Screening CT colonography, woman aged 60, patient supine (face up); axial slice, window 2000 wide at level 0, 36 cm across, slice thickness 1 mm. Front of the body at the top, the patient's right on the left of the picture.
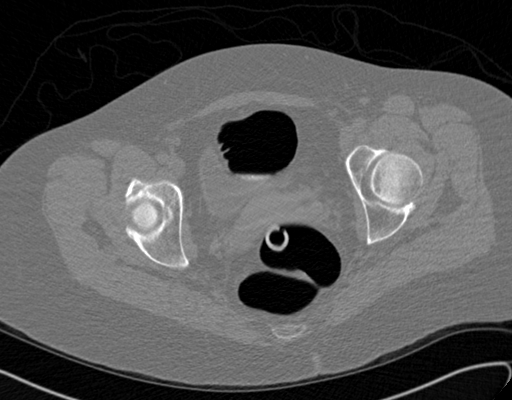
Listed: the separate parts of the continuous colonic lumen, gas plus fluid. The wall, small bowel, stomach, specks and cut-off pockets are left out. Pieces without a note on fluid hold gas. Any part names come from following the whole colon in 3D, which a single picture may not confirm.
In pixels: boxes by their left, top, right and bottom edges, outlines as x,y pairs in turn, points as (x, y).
Height: about 13 cm below the top of the iliac crests. 3 separate pieces of colon lumen.
| Part | Side | Place | Width | Content |
| --- | --- | --- | --- | --- |
| colonic loop | near the midline | (l=218, t=111, r=296, b=172) | 4.3 cm | gas |
| colonic loop | near the midline | (l=239, t=272, r=316, b=313) | 2.6 cm | gas |
| colonic loop | - | outline (289,226,311,228,334,247,340,264,338,275,331,283,319,285,300,268,274,267,262,260,260,250,264,240,267,247,274,252,285,249,289,242,289,234,285,228,281,229,283,240,279,244,273,243,270,235,278,232,281,227) | 2.9 cm | gas, with bright residue at its wall |